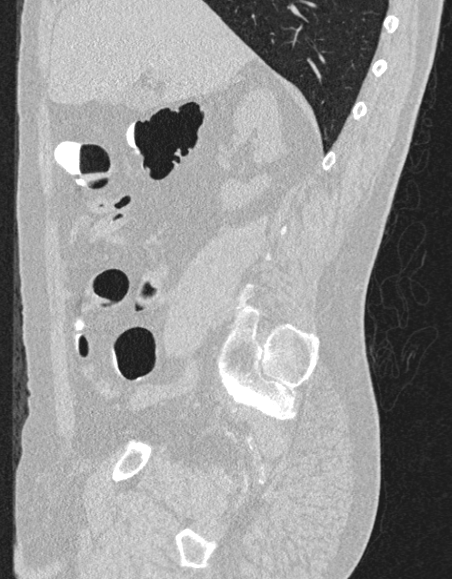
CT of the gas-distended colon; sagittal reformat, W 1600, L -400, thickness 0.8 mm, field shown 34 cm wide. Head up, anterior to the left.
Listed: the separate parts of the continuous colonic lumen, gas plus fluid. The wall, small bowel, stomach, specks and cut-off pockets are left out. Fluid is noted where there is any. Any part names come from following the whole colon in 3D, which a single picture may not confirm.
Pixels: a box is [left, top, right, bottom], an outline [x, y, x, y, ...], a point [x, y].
Patient prone (lying on the front): fluid settles along the front wall.
The plane lies 5 cm right of the midline. The open lumen of the colon shows in 5 places.
Loop of colon at [55, 143, 109, 174]: 2.3 cm wide, about 50% fluid, tagged bright, near 850 HU, up to 21 mm deep, fluid at [55, 143, 81, 174]. Loop of colon at [76, 334, 87, 355]: 0.7 cm wide, almost all gas. Loop of colon at [94, 269, 128, 301]: 2.2 cm wide. Loop of colon at [112, 328, 154, 378]: 3.0 cm wide, about 5% fluid, tagged (450 HU), up to 7 mm deep, fluid at [113, 355, 121, 372]. Loop of colon at outline [191, 102, 198, 105, 202, 115, 195, 132, 195, 142, 186, 149, 185, 155, 177, 147, 173, 155, 179, 161, 173, 159, 173, 165, 165, 176, 155, 179, 151, 177, 151, 169, 144, 166, 143, 153, 135, 151, 129, 143, 127, 131, 133, 123, 149, 122, 161, 109, 168, 108, 178, 113, 180, 107]: 3.0 cm wide, 5% of it is fluid, tagged bright, near 770 HU, fluid at [127, 123, 140, 151].